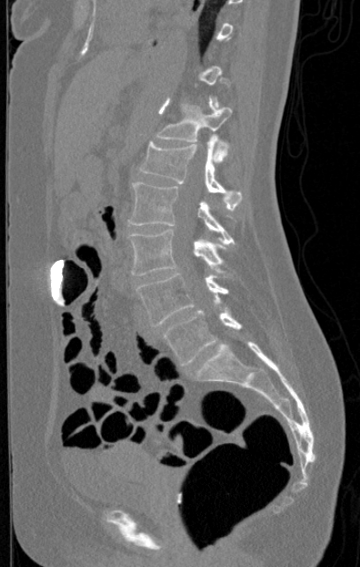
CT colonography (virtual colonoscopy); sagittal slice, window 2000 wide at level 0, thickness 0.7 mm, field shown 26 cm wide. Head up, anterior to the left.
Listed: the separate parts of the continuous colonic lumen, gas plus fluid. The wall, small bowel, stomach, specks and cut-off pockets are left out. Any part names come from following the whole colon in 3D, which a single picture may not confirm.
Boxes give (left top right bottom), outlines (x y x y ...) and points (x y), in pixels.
Position: prone (lying on the front), as the fluid layers on the front side.
The plane lies in the midline. Colon lumen: 4 pieces.
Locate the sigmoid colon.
Outline (181 422 187 422 196 429 200 429 201 427 211 436 211 442 194 456 185 454 184 439 180 432 176 432 172 438 170 434 174 427), 1.7 cm wide, gas only.
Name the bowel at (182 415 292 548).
Rectum near the sigmoid colon, 5.3 cm wide, gas only.
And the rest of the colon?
Transverse colon, (49 259 86 304), 2.5 cm wide, about 55% fluid, tagged (2090 HU), up to 17 mm deep, fluid at (49 259 71 302).
Rectosigmoid region, (203 391 244 432), 2.6 cm wide, gas-filled, no fluid.